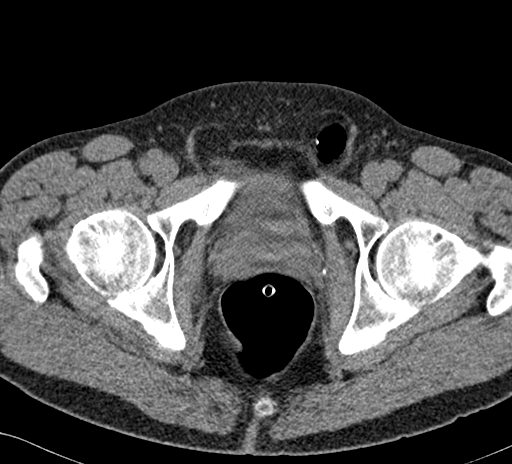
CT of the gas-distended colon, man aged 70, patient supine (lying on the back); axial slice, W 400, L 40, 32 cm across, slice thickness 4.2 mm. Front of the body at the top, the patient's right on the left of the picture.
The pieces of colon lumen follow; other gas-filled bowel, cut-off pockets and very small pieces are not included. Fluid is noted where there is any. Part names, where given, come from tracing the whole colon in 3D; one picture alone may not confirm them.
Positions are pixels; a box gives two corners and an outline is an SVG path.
Level: about 18 cm below the iliac crests. The open lumen of the colon shows in 2 places.
1. Rectum, near the midline: x1=222 y1=277 x2=311 y2=374; 4.7 cm wide.
2. Loop of colon, on the patient's left: x1=319 y1=128 x2=342 y2=160; 1.4 cm wide.